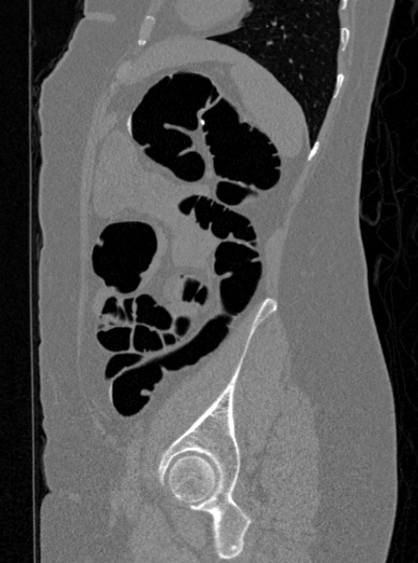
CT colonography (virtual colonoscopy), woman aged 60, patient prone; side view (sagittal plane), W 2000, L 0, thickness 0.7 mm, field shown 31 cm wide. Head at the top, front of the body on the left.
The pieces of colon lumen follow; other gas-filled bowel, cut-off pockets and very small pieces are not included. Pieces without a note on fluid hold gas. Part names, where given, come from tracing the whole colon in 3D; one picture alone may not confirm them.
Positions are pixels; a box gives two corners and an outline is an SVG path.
The plane lies 8 cm left of the midline. The open lumen of the colon shows in 6 places.
1. Transverse colon: x1=92 y1=222 x2=156 y2=292; 3.7 cm wide.
2. Sigmoid colon near the descending colon: outline M218 316L230 318L225 324V336L211 351L200 356L193 364H185L177 369L161 365V376L152 389H140L139 394L148 397L142 407L128 415L117 410L113 401V383L117 377L177 351Z; 2.0 cm wide; gas-filled; some tagged residue lies along the wall.
3. Splenic flexure running into the transverse colon: outline M180 73L208 79L218 94L211 101L210 94L203 107L195 112L197 124L193 130L168 122L162 124L190 139V146L176 155L196 152L200 156L203 173L195 180L181 178L152 159L145 151L151 146L149 143L142 145L133 136V113L144 96L165 77L171 80Z; 3.3 cm wide; gas, with bright residue at its wall.
4. Descending colon near the splenic flexure: outline M221 99L236 112L239 124L246 123L249 132L256 128L268 138L267 144L276 150L271 155L279 160V165L274 167L279 174L269 188L262 189L253 182L216 173L215 155L206 141L209 132L203 130L206 123L202 115Z; 3.8 cm wide.
5. Descending colon: x1=215 y1=242 x2=260 y2=314; 2.3 cm wide.
6. Descending colon: x1=217 y1=182 x2=251 y2=204; 1.5 cm wide.